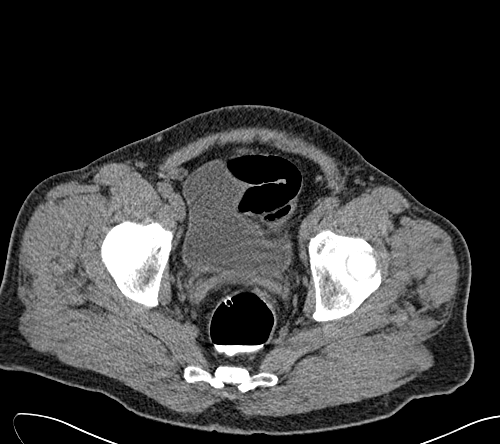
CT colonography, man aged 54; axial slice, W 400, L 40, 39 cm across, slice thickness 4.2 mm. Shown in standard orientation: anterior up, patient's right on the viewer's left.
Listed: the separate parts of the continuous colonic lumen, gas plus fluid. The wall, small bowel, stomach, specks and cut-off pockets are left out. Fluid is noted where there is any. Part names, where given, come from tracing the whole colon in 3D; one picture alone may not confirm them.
In pixels: boxes by their left, top, right and bottom edges, outlines as x,y pairs in turn, points as (x, y).
The fluid lies against the posterior wall of the bowel, so the patient is supine.
The slice lies about 12 cm below the iliac crests. The open lumen of the colon shows in one place.
1. Rectum, near the midline: (l=211, t=295, r=272, b=353); 3.7 cm wide; 15% of it is fluid, tagged bright, near 750 HU, up to 9 mm deep, fluid at (l=215, t=342, r=263, b=353).